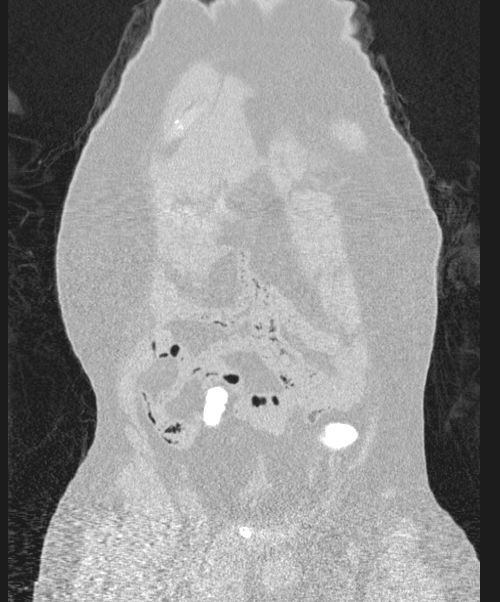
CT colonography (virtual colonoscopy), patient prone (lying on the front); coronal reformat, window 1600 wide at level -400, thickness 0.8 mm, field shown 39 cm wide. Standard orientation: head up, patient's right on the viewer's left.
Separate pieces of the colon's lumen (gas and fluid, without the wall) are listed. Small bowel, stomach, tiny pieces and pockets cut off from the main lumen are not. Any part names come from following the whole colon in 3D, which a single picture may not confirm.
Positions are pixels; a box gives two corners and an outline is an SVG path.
Colon lumen: 2 pieces.
1. Sigmoid colon, on the patient's right: x1=204 y1=387 x2=226 y2=423; 1.5 cm wide; filled with fluid, tagged bright, near 1850 HU.
2. Sigmoid colon, on the patient's left: x1=322 y1=424 x2=357 y2=447; 1.8 cm wide; fluid-filled, almost no gas, contrast-tagged, about 850 HU.